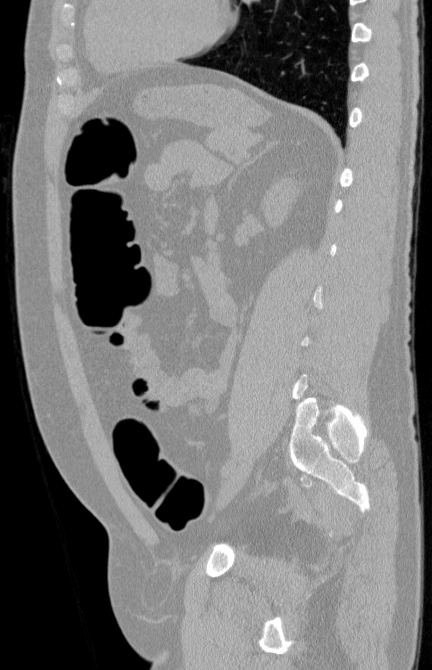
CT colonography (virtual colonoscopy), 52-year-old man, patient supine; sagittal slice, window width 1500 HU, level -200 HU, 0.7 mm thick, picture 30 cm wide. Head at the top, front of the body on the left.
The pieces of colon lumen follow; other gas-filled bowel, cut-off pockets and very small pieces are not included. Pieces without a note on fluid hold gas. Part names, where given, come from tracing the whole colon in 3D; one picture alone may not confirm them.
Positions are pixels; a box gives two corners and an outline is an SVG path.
The plane lies 4 cm left of the midline. Colon lumen: 4 pieces.
Transverse colon at x1=66 y1=119 x2=135 y2=185: 3.5 cm wide. Transverse colon at x1=70 y1=189 x2=150 y2=326: 4.2 cm wide. Sigmoid colon at outline M125 419H133L147 428L158 448L157 460H164L174 472L171 482L151 506L132 488L115 454L113 432L116 425Z: 2.9 cm wide. Sigmoid colon at outline M181 476L201 484L203 501L199 514L187 520L182 528L176 530L167 521L159 519L156 510Z: 2.5 cm wide.